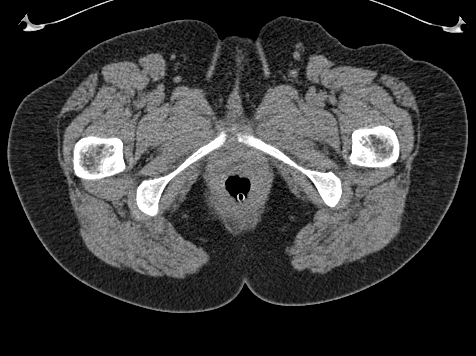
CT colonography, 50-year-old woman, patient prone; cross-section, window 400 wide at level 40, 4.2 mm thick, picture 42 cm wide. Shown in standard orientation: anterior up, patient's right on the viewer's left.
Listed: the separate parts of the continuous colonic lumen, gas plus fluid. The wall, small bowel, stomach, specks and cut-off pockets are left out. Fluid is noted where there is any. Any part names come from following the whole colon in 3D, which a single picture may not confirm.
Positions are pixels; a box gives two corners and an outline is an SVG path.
Level: about 19 cm below the iliac crests. Colon lumen: one piece.
1. Rectum, near the midline: x1=227 y1=177 x2=248 y2=195; 1.2 cm wide.